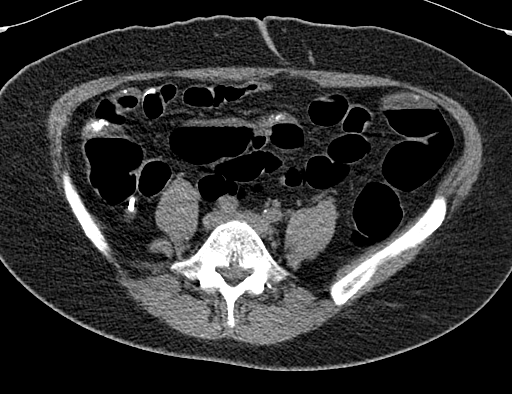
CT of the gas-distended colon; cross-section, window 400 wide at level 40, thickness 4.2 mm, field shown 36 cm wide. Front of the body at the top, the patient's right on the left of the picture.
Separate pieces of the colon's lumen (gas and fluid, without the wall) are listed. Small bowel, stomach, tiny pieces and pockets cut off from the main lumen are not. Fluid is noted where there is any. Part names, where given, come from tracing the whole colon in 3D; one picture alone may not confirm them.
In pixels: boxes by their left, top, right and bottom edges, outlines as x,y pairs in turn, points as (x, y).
Position: prone (lying on the front), as the fluid layers on the front side.
The slice lies about 1 cm below the top of the iliac crests. Colon lumen: 5 pieces.
| Part | Side | Place | Width | Content |
| --- | --- | --- | --- | --- |
| cecum | on the patient's right | outline (96,118,104,119,109,126,116,126,126,137,124,139,130,148,133,150,137,146,140,151,140,157,134,155,126,173,128,180,134,178,133,190,117,202,104,197,101,185,91,181,94,169,86,149,90,140,85,136,85,129) | 2.9 cm | about 20% fluid, up to 17 mm deep, fluid at (l=85, t=118, r=126, b=141) |
| sigmoid colon | near the midline | (l=172, t=124, r=251, b=162) | 2.5 cm | a trace of fluid |
| sigmoid-descending junction | on the patient's left | (l=354, t=184, r=401, b=238) | 3.0 cm | gas |
| sigmoid colon | on the patient's left | (l=384, t=89, r=444, b=135) | 3.2 cm | about 50% fluid, not tagged, about 20 HU, up to 16 mm deep, fluid at (l=384, t=89, r=439, b=111) |
| sigmoid colon near the descending colon | on the patient's left | outline (445,133,449,136,450,146,426,179,409,189,394,185,388,180,384,173,385,162,395,147,411,142,429,148,433,146,431,139) | 3.1 cm | gas |